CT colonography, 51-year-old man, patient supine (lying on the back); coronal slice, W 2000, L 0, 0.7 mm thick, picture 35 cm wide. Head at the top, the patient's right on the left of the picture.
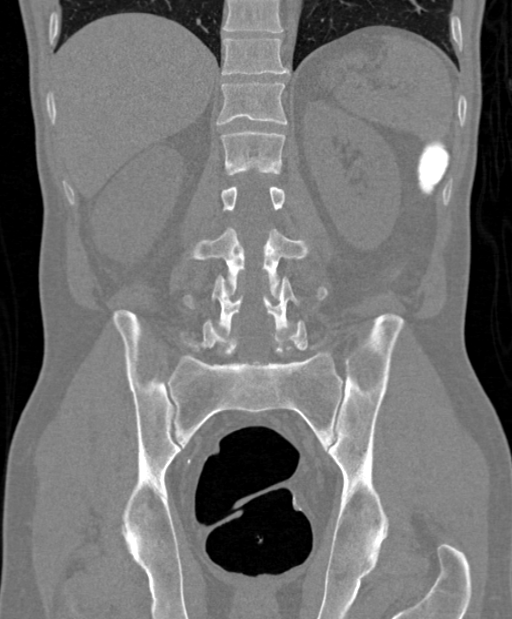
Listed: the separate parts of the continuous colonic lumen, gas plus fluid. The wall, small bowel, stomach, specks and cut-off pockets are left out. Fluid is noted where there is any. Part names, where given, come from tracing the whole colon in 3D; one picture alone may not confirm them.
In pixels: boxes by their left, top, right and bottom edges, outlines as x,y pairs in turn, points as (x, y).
Colon lumen: 3 pieces.
1. Upper rectum or lowest sigmoid colon, near the midline: outline (259,426,276,432,297,451,294,471,281,481,236,499,230,509,236,510,217,521,198,521,196,491,208,458,220,452,221,440,230,433); 4.3 cm wide.
2. Rectum, near the midline: (l=206, t=489, r=311, b=575); 4.9 cm wide; gas-filled; some tagged residue lies along the wall.
3. Descending colon, on the patient's left: (l=418, t=141, r=448, b=193); 1.9 cm wide; filled with fluid, contrast-tagged, about 1120 HU.